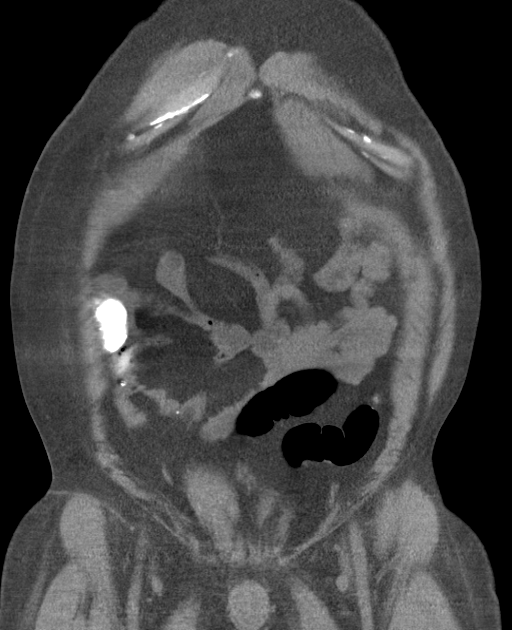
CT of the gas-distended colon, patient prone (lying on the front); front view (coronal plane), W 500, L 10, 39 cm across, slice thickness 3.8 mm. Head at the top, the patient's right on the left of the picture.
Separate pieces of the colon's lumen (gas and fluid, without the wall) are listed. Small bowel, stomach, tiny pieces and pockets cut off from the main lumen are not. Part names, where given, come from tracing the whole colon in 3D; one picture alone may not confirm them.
Boxes give (left top right bottom), outlines (x y x y ...) and points (x y), in pixels.
3 separate pieces of colon lumen.
1. Colon, on the patient's right: (96 299 126 350); 2.0 cm wide; filled with fluid, contrast-tagged, about 850 HU.
2. Colon, near the midline: outline (303 374 326 377 330 384 326 395 304 413 293 414 286 406 286 416 270 417 270 424 263 431 249 431 243 424 247 407 268 389 274 388 285 379); 2.7 cm wide; filled with gas.
3. Colon, on the patient's left: outline (363 408 368 408 374 414 374 430 365 450 358 457 343 463 325 457 319 459 303 455 297 461 290 457 286 440 295 429 315 425 318 428 317 434 322 437 324 427 333 427 346 440 347 422); 2.2 cm wide; filled with gas.